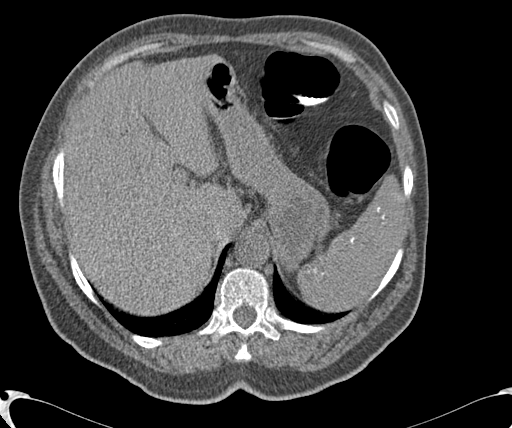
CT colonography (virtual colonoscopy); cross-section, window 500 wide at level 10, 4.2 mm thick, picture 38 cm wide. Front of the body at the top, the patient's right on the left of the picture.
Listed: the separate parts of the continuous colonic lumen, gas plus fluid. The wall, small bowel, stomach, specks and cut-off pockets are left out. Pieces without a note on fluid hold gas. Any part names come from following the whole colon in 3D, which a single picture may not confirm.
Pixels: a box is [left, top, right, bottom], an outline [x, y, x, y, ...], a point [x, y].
Patient supine: fluid settles along the back wall.
The slice lies about 15 cm above the top of the iliac crests. 2 separate pieces of colon lumen.
1. Transverse colon, on the patient's left: [264, 53, 338, 116]; 2.8 cm wide; fluid fills about 5%, tagged bright, near 930 HU, up to 7 mm deep, fluid at [302, 95, 325, 104].
2. Descending colon near the left colic (splenic) flexure, on the patient's left: [328, 127, 389, 194]; 3.9 cm wide.